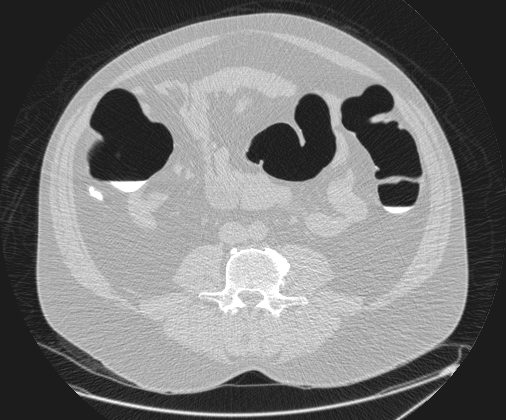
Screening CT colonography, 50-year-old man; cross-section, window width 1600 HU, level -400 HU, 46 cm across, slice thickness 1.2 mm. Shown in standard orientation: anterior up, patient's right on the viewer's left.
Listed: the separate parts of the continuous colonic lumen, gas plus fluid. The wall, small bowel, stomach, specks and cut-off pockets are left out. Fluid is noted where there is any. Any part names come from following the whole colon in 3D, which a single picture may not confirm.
In pixels: boxes by their left, top, right and bottom edges, outlines as x,y pairs in turn, points as (x, y).
Position: supine, as the fluid layers on the back side.
The slice lies about 4 cm above the iliac crests. 4 separate pieces of colon lumen.
1. Cecum, on the patient's right: (l=90, t=89, r=172, b=190); 5.7 cm wide; about 5% fluid, tagged bright, near 1060 HU, up to 11 mm deep, fluid at (l=106, t=179, r=144, b=190).
2. Sigmoid colon, on the patient's left: outline (309,94,320,97,327,107,334,136,333,155,312,177,303,180,276,177,264,169,263,159,255,162,247,153,255,136,279,123,287,124,303,147,306,140,295,112,300,100); 3.7 cm wide.
3. Descending colon near the sigmoid colon, on the patient's left: outline (375,85,390,94,392,107,367,120,371,124,396,122,399,130,405,130,411,136,421,172,417,176,392,174,376,177,380,168,356,132,342,122,343,103,361,96,367,88); 4.0 cm wide.
4. Sigmoid colon near the descending colon, on the patient's left: (l=378, t=181, r=418, b=212); 2.6 cm wide; fluid fills about 15%, tagged bright, near 790 HU, up to 7 mm deep, fluid at (l=385, t=205, r=410, b=212).